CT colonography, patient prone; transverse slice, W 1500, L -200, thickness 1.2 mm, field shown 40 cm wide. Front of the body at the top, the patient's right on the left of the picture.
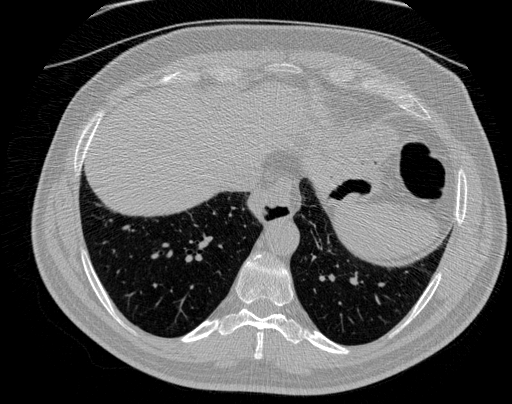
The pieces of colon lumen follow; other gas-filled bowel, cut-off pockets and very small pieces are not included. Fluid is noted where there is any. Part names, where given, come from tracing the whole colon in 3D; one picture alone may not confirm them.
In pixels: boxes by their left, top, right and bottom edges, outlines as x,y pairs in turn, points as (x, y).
Height: about 22 cm above the iliac crests. The open lumen of the colon shows in one place.
1. Left colic (splenic) flexure, on the patient's left: (l=400, t=143, r=444, b=198); 3.1 cm wide.
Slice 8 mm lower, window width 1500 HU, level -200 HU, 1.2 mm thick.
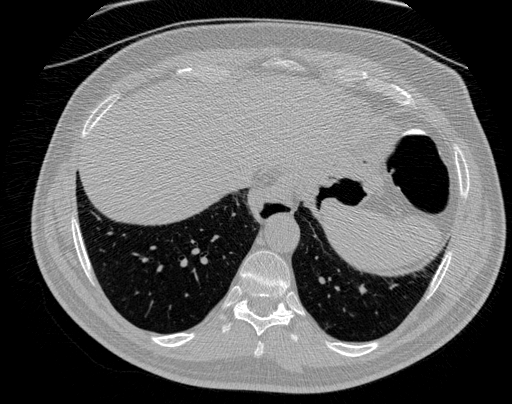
One piece of colon lumen.
1. Left colic (splenic) flexure, on the patient's left: (l=387, t=129, r=448, b=212); 3.8 cm wide; about 5% fluid, contrast-tagged, about 580 HU, up to 6 mm deep, fluid at (l=403, t=129, r=425, b=136).
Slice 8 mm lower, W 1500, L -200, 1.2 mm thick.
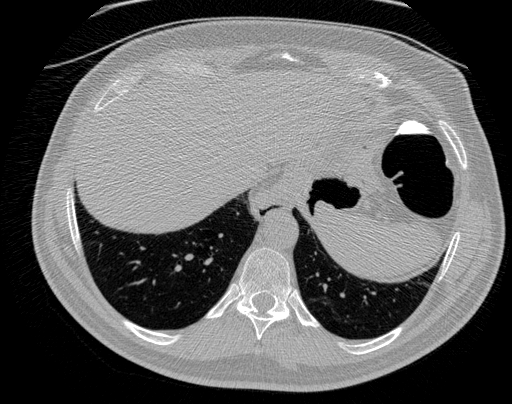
The open lumen of the colon shows in one place.
1. Left colic (splenic) flexure, on the patient's left: (l=382, t=121, r=453, b=217); 3.9 cm wide; about 10% fluid, contrast-tagged, about 1020 HU, up to 12 mm deep, fluid at (l=396, t=121, r=431, b=135).